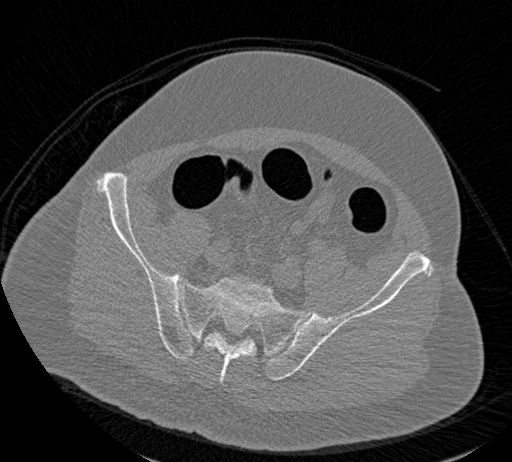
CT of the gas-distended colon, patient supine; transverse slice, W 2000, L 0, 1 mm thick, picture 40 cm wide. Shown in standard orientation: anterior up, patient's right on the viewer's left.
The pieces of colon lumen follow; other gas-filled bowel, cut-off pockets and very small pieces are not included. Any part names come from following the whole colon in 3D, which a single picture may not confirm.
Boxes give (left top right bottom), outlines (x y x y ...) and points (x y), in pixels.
Level: about 6 cm below the top of the iliac crests. 3 separate pieces of colon lumen.
Sigmoid colon, on the patient's right, at outline (204 156 219 157 225 168 229 160 240 164 251 173 250 182 246 188 242 188 239 174 236 173 228 179 225 177 219 193 210 202 200 207 186 207 174 196 175 173 180 165 189 159): 3.7 cm wide, filled with gas. Sigmoid colon, on the patient's left, at (262 149 311 199): 3.3 cm wide, gas-filled, no fluid. Sigmoid colon near the descending colon, on the patient's left, at (349 188 385 231): 2.5 cm wide, gas only.